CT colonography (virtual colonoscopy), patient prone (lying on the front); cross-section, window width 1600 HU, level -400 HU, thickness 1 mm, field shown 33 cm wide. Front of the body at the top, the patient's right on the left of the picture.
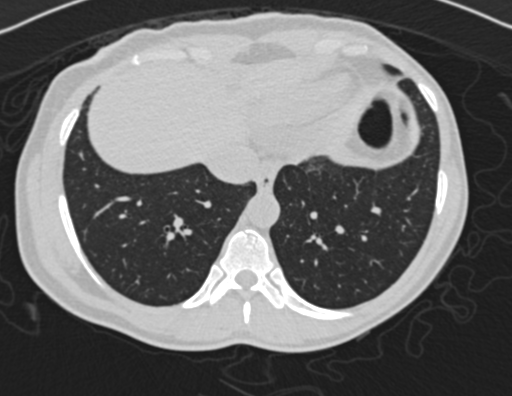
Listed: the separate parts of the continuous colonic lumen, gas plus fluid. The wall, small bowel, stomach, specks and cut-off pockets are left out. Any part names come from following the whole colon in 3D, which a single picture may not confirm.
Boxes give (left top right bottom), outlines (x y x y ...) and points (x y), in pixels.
Height: about 20 cm above the iliac crests. Colon lumen: one piece.
| Part | Side | Place | Width | Content |
| --- | --- | --- | --- | --- |
| splenic flexure | on the patient's left | (359 101 390 146) | 2.0 cm | gas-filled, no fluid |